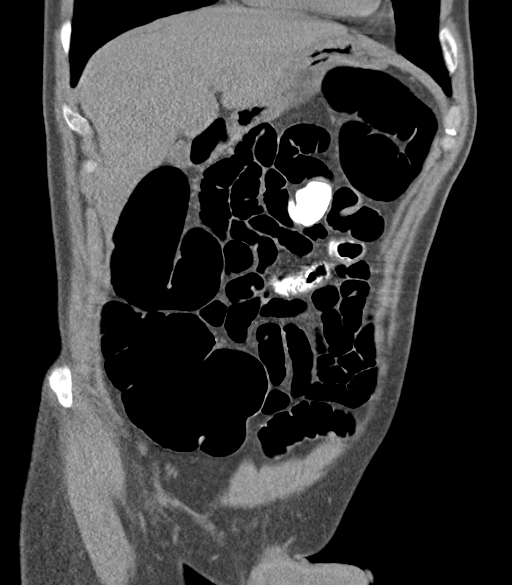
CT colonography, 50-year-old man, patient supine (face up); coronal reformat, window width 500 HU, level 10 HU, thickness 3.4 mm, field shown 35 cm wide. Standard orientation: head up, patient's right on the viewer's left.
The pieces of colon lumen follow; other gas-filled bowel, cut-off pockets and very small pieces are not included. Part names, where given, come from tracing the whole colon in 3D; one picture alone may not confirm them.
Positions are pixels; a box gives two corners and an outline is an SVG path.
Colon lumen: 5 pieces.
| Part | Side | Place | Width | Content |
| --- | --- | --- | --- | --- |
| stretch from the ascending colon to the cecum | on the patient's right | x1=103 y1=302 x2=266 y2=454 | 5.9 cm | no fluid |
| transverse colon | on the patient's right | x1=112 y1=168 x2=221 y2=308 | 4.2 cm | filled with gas |
| sigmoid colon | on the patient's left | outline M303 402L309 408L312 403H319L329 406L332 413H342L348 420L345 431H337L334 426H328L323 432L315 431L313 436L303 433L300 438L284 445L282 451L266 450L260 436L262 430L267 429L268 423L279 413L286 412L292 418L294 416L292 409Z | 2.0 cm | no fluid |
| transverse colon | on the patient's left | x1=290 y1=182 x2=329 y2=224 | 2.1 cm | fluid-filled, almost no gas, tagged (1080 HU) |
| transverse colon | on the patient's left | outline M338 69L376 72L393 79L434 120L435 129L417 171L391 199L374 198L349 179L341 159L343 131L352 124L366 128L361 139L381 135L396 148L394 159L399 161L402 154L413 169L407 148L419 126L414 125L408 137L403 138L399 129L391 132L373 124L359 106L337 108L324 84L329 74Z | 3.5 cm | gas-filled, no fluid |